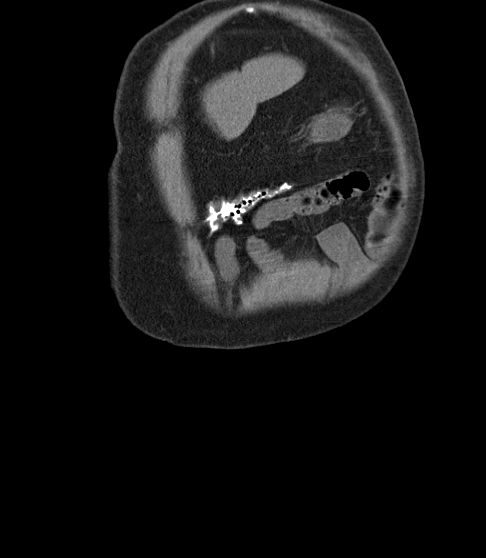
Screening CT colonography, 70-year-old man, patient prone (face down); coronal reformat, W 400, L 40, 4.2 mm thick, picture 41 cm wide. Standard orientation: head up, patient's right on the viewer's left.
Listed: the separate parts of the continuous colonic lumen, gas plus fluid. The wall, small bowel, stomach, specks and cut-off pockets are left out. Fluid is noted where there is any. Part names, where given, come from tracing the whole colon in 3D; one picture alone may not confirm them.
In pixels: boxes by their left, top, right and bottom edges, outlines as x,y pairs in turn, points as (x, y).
The open lumen of the colon shows in one place.
Transverse colon, near the midline, at outline (244,202,248,202,250,204,241,205,240,208,243,209,239,211,238,215,235,217,229,215,222,216,219,212,230,205,234,205,237,207,238,204): 1.0 cm wide, 75% of it is fluid, contrast-tagged, about 980 HU, fluid at (l=219, t=207, r=243, b=217).